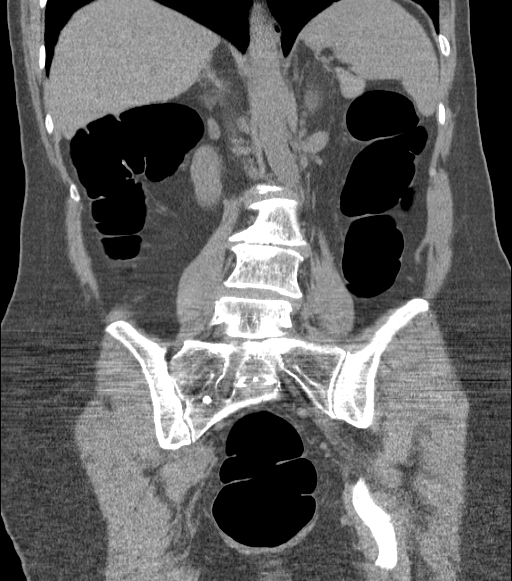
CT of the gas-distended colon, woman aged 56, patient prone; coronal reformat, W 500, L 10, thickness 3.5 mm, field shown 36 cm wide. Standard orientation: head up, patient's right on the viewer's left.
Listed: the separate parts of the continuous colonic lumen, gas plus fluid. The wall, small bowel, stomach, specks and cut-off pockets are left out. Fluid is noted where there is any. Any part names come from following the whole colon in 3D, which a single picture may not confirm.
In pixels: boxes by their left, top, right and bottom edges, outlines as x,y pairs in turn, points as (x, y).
6 separate pieces of colon lumen.
1. Right colic (hepatic) flexure running into the ascending colon, on the patient's right: outline (160,105,194,111,201,122,200,135,175,167,160,179,147,175,146,155,142,156,140,172,135,172,124,157,120,158,120,164,129,173,123,179,139,185,142,223,132,232,104,232,100,225,112,222,97,220,94,202,114,197,103,193,90,196,91,190,83,183,75,164,73,142,80,132,90,136,89,126,101,119,111,117,121,124,121,116,128,111); 3.9 cm wide.
2. Cecum-ascending junction, on the patient's right: (l=105, t=236, r=138, b=257); 1.4 cm wide.
3. Rectum near the sigmoid colon, near the midline: (l=214, t=414, r=315, b=546); 4.7 cm wide.
4. Descending colon near the left colic (splenic) flexure, on the patient's left: outline (417,128,424,133,423,145,417,152,406,149,412,156,412,174,395,201,379,212,344,213,342,194,360,153,378,142,393,140); 3.9 cm wide.
5. Descending colon, on the patient's left: (l=343, t=216, r=402, b=293); 3.7 cm wide.
6. Left colic (splenic) flexure, on the patient's left: (l=347, t=91, r=416, b=139); 2.9 cm wide.